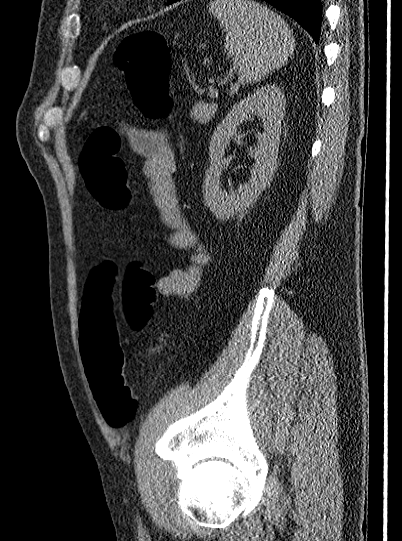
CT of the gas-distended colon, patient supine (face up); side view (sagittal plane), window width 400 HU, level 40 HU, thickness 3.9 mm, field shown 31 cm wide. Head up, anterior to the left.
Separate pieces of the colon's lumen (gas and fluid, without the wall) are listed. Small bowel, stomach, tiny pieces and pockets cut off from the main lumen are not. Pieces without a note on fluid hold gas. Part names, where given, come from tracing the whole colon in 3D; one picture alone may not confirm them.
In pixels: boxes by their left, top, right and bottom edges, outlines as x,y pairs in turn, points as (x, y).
The plane lies 8 cm left of the midline. Colon lumen: 4 pieces.
1. Sigmoid colon near the descending colon: outline (95,268,106,269,112,278,106,296,121,352,118,375,122,379,121,387,128,389,129,400,134,403,131,414,120,424,109,422,101,410,80,346,80,319); 3.0 cm wide.
2. Descending colon: (l=81, t=127, r=127, b=207); 3.0 cm wide.
3. Descending colon running into the splenic flexure: (l=115, t=33, r=169, b=115); 3.0 cm wide.
4. Sigmoid colon: (l=126, t=271, r=153, b=323); 1.8 cm wide.